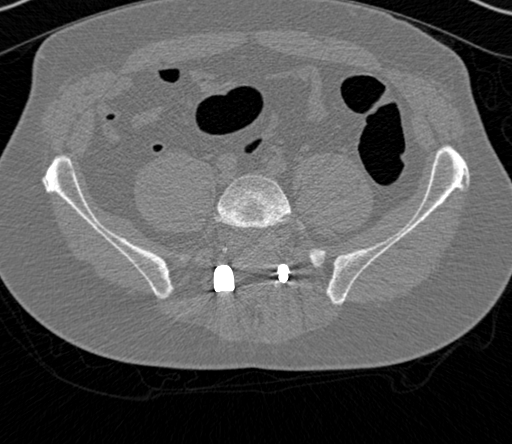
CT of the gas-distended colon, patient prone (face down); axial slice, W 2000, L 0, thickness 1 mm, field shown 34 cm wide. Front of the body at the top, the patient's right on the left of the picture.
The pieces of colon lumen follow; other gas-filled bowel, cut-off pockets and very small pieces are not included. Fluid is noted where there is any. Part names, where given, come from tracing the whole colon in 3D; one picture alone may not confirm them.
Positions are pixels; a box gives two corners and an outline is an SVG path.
Level: about 3 cm below the top of the iliac crests. The open lumen of the colon shows in 3 places.
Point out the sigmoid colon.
Near the midline, x1=196 y1=87 x2=262 y2=133, 2.5 cm wide; on the patient's left, x1=341 y1=76 x2=384 y2=112, 2.2 cm wide.
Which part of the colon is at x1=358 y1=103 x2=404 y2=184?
Junction of the sigmoid and descending colon, 2.9 cm wide.
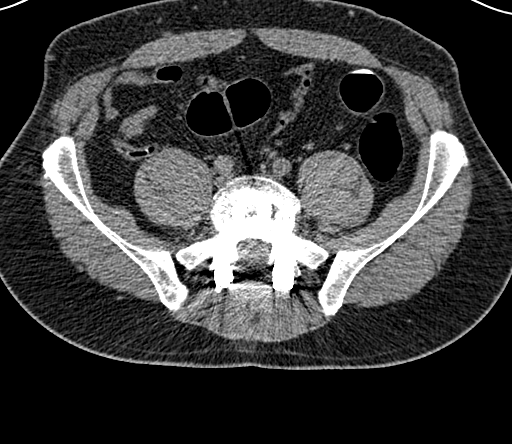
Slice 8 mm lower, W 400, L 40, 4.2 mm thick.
4 separate pieces of colon lumen.
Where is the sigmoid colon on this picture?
On the patient's right, x1=188 y1=94 x2=229 y2=133, 2.4 cm wide; near the midline, x1=228 y1=80 x2=268 y2=125, 2.5 cm wide; on the patient's left, x1=341 y1=70 x2=381 y2=110, 2.4 cm wide, about 5% fluid, contrast-tagged, about 690 HU, up to 3 mm deep, fluid at x1=353 y1=70 x2=372 y2=74.
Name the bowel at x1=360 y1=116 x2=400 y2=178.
Junction of the sigmoid and descending colon, 2.6 cm wide.
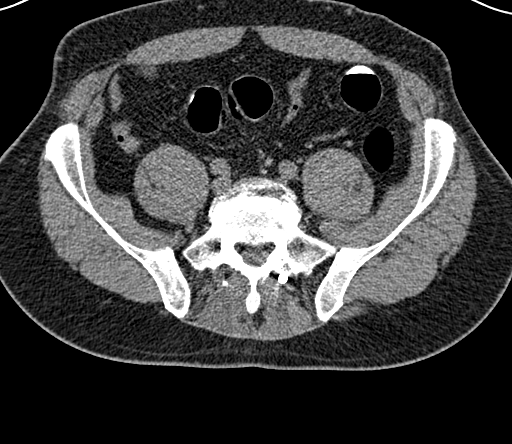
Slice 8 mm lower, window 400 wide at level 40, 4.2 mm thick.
The open lumen of the colon shows in 4 places.
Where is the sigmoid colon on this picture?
On the patient's right, x1=191 y1=89 x2=219 y2=130, 1.7 cm wide; near the midline, x1=234 y1=78 x2=270 y2=116, 2.0 cm wide; on the patient's left, x1=342 y1=66 x2=379 y2=107, 2.4 cm wide, about 15% fluid, tagged bright, near 990 HU, up to 7 mm deep, fluid at x1=347 y1=66 x2=373 y2=75.
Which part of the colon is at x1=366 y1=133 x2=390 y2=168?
Junction of the sigmoid and descending colon, 1.6 cm wide.